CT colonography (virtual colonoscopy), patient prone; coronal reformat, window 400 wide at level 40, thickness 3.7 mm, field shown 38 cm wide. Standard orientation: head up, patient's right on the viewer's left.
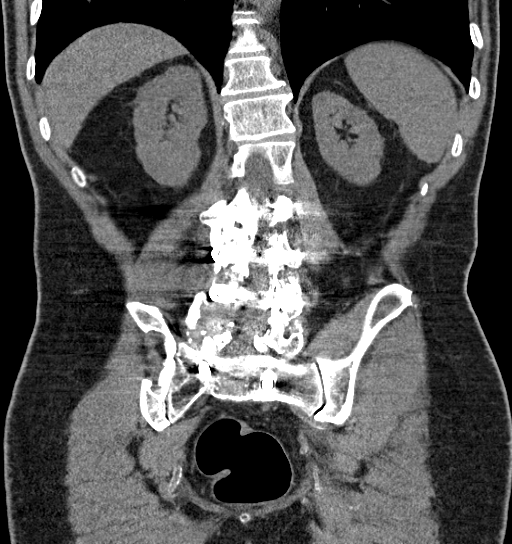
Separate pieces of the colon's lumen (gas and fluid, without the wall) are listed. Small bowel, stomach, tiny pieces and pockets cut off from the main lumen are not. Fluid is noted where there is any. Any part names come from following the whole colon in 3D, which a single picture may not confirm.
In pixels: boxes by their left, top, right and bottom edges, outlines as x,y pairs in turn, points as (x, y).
Colon lumen: one piece.
| Part | Side | Place | Width |
| --- | --- | --- | --- |
| rectum near the sigmoid colon | near the midline | (l=197, t=421, r=289, b=501) | 4.1 cm |